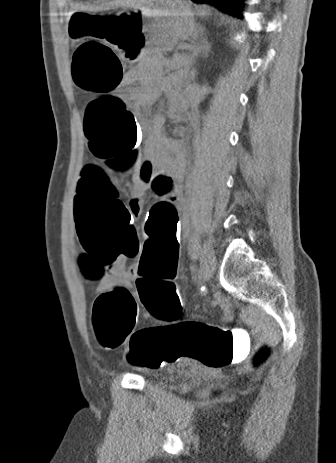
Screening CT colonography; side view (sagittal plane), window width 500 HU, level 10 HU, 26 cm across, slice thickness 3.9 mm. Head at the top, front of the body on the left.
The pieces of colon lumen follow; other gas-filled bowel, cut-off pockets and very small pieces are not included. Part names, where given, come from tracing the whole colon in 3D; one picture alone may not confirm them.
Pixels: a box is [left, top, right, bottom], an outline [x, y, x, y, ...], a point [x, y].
The fluid lies against the posterior wall of the bowel, so the patient is supine.
The plane lies 3 cm left of the midline. Colon lumen: 8 pieces.
Transverse colon at [72, 43, 121, 90]: 3.5 cm wide, filled with gas. Transverse colon at outline [89, 166, 96, 168, 108, 180, 116, 192, 113, 199, 119, 201, 129, 214, 126, 225, 133, 227, 137, 242, 137, 250, 132, 255, 119, 252, 109, 262, 103, 262, 80, 241, 74, 212, 75, 197, 82, 192, 77, 190, 79, 180, 86, 176, 82, 172]: 3.9 cm wide, gas-filled; some tagged residue lies along the wall. Cecum at [81, 256, 99, 276]: 0.9 cm wide, filled with gas. Transverse colon at [84, 97, 141, 166]: 3.5 cm wide, about 5% fluid, contrast-tagged, about 1180 HU, up to 5 mm deep, fluid at [135, 125, 141, 144]. Sigmoid colon at [93, 289, 135, 346]: 3.3 cm wide, gas-filled, no fluid. Sigmoid colon at [129, 323, 249, 367]: 2.9 cm wide, about 15% fluid, tagged (1180 HU), up to 16 mm deep, fluid at [230, 331, 249, 363]. Sigmoid colon at [136, 280, 182, 319]: 2.5 cm wide, gas-filled, no fluid. Sigmoid colon at [139, 203, 180, 277]: 2.8 cm wide, under 5% fluid, tagged (1510 HU), up to 3 mm deep, fluid at [176, 225, 179, 239].